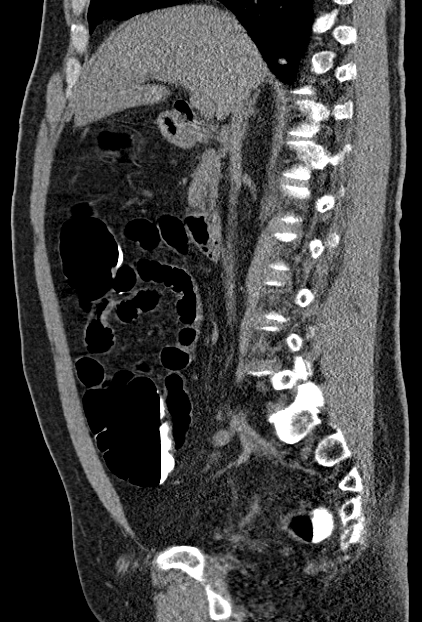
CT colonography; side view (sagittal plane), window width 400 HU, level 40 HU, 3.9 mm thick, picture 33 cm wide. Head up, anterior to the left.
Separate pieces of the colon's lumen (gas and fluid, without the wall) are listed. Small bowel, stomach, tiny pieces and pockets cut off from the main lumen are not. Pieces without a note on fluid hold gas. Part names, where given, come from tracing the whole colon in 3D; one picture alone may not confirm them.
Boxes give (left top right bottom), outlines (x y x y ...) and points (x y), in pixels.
Position: supine (lying on the back), as the fluid layers on the posterior side.
The plane lies 3 cm right of the midline. Colon lumen: 4 pieces.
Transverse colon at (61 218 117 297): 4.1 cm wide, gas-filled; some tagged residue lies along the wall. Cecum near the ascending colon at outline (121 372 128 375 120 384 121 389 136 379 146 378 163 405 164 413 156 426 167 426 167 451 174 464 161 483 140 485 131 482 129 474 121 477 105 458 111 448 102 450 98 444 99 434 109 426 104 424 95 431 89 422 85 396 89 391 110 390): 4.5 cm wide, fluid fills about 10%, tagged (880 HU), up to 14 mm deep, fluid at (159 400 164 418) and (157 426 174 483). Transverse colon at (115 268 133 290): 1.2 cm wide. Rectum at (297 522 330 539): 1.4 cm wide, about 65% fluid, tagged bright, near 1030 HU, up to 16 mm deep, fluid at (310 522 330 539).